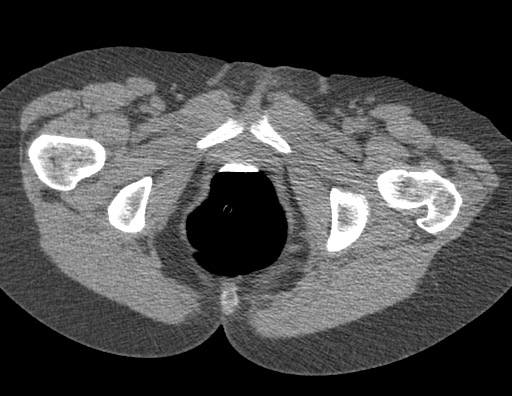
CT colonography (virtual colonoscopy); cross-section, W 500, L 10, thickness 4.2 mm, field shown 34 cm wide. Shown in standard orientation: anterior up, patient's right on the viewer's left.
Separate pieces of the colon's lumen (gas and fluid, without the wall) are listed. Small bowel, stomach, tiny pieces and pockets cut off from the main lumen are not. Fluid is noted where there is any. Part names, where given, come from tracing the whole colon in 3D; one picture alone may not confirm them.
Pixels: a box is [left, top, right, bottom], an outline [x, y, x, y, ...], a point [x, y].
Patient prone: fluid settles along the anterior wall.
The slice lies about 16 cm below the top of the iliac crests. The open lumen of the colon shows in one place.
1. Rectum, near the midline: [188, 164, 284, 272]; 5.5 cm wide; 5% of it is fluid, tagged (800 HU), up to 7 mm deep, fluid at [218, 164, 261, 174].